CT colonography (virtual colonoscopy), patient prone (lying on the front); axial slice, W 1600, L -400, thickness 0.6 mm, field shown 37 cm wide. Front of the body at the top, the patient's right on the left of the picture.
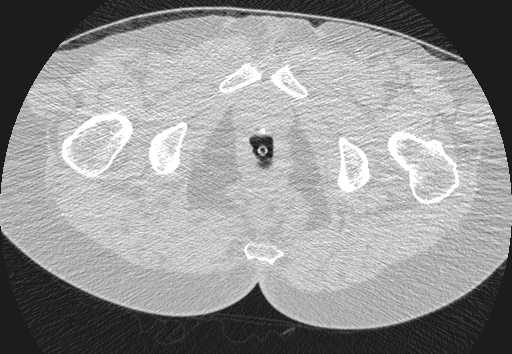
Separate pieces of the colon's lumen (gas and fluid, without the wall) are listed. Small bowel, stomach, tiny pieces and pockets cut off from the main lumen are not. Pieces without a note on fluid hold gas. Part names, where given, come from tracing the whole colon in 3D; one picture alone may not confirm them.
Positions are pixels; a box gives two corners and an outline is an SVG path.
Height: about 15 cm below the top of the iliac crests. Colon lumen: one piece.
Rectum, near the midline, at x1=250 y1=137 x2=272 y2=160: 0.6 cm wide.